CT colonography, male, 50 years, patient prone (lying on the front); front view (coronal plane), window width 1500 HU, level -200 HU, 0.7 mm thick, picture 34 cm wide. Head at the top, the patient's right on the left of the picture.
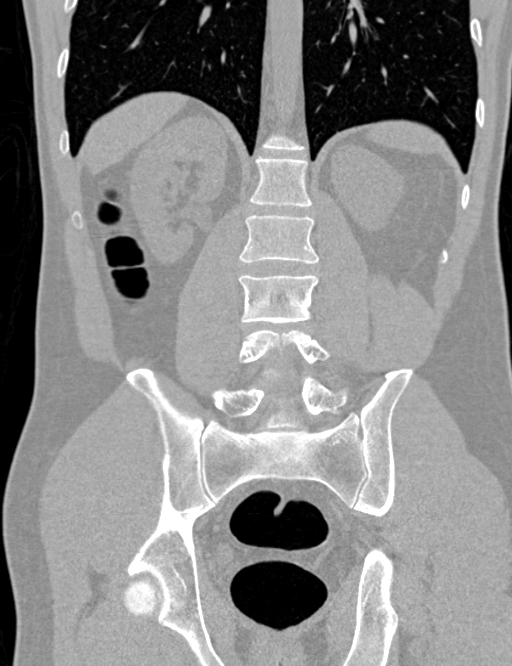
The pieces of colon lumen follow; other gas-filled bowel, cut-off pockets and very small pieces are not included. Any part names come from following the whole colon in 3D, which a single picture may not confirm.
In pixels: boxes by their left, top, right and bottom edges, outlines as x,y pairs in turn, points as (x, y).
Colon lumen: 5 pieces.
1. Hepatic flexure running into the ascending colon, on the patient's right: (l=99, t=203, r=118, b=223); 1.1 cm wide; no fluid.
2. Ascending colon near the hepatic flexure, on the patient's right: (l=106, t=237, r=142, b=266); 1.8 cm wide; filled with gas.
3. Ascending colon, on the patient's right: (l=112, t=267, r=147, b=297); 1.8 cm wide; no fluid.
4. Upper rectum or lowest sigmoid colon, near the midline: (l=230, t=492, r=327, b=550); 3.0 cm wide; filled with gas.
5. Rectum, near the midline: (l=231, t=561, r=326, b=629); 4.2 cm wide; filled with gas.